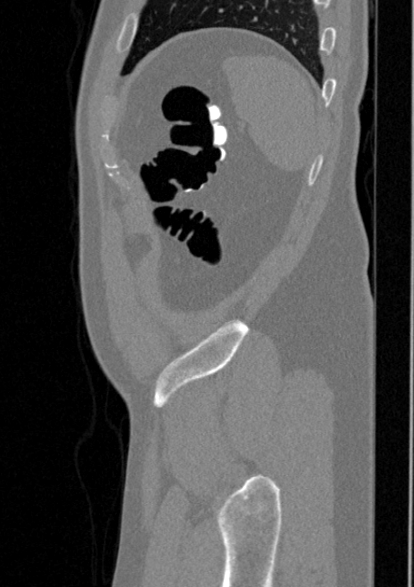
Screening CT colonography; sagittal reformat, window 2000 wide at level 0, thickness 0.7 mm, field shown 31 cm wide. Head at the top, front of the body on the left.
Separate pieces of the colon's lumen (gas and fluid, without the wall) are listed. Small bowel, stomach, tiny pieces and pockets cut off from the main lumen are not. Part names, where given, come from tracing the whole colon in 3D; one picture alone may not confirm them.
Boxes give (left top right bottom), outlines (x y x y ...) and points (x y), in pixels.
Patient supine (lying on the back): fluid settles along the posterior wall.
The plane lies 12 cm left of the midline. The open lumen of the colon shows in 2 places.
1. Descending colon near the splenic flexure: outline (184 86 195 88 208 99 206 104 218 108 220 115 215 121 226 129 226 139 221 145 225 155 215 160 215 170 205 173 206 180 197 189 183 187 176 178 169 178 167 181 176 191 171 199 158 201 152 199 146 187 142 166 155 167 154 158 167 149 193 156 203 150 201 145 173 142 172 128 192 122 169 120 162 109 166 95); 2.5 cm wide; 10% of it is fluid, tagged bright, near 1120 HU, fluid at (205 104 226 159).
2. Descending colon: outline (159 207 171 208 169 212 171 214 177 210 178 212 191 210 188 215 190 220 201 212 202 217 198 222 202 223 208 219 212 223 211 227 216 230 218 260 210 262 204 260 202 255 198 256 191 252 187 242 194 234 193 229 181 240 179 239 183 229 181 227 172 235 171 225 164 228 158 223 154 211); 1.9 cm wide; gas only.